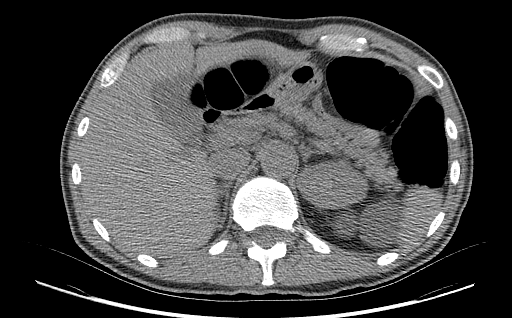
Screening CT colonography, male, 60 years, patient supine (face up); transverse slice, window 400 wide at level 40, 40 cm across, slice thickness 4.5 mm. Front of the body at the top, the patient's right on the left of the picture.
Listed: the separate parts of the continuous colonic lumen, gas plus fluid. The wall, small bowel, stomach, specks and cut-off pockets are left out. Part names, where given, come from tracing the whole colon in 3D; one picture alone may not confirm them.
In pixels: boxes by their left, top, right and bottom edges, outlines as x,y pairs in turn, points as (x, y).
Level: about 15 cm above the iliac crests. The open lumen of the colon shows in 4 places.
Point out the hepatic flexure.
On the patient's right, (l=205, t=71, r=241, b=107), 2.4 cm wide, gas-filled, no fluid; transverse colon running into the hepatic flexure, near the midline, (l=233, t=64, r=263, b=91), 1.8 cm wide, no fluid.
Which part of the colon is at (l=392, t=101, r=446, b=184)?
Descending colon running into the left colic (splenic) flexure, 3.7 cm wide, gas only.
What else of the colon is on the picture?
Left colic (splenic) flexure running into the transverse colon, on the patient's left, (l=327, t=58, r=411, b=127), 4.0 cm wide, filled with gas.